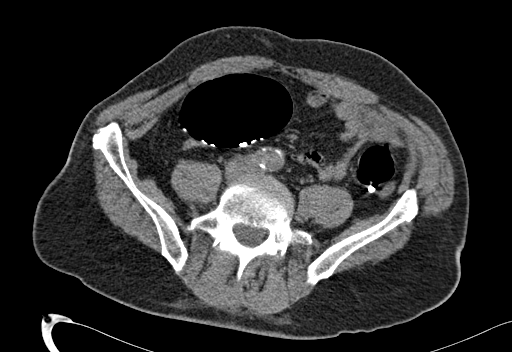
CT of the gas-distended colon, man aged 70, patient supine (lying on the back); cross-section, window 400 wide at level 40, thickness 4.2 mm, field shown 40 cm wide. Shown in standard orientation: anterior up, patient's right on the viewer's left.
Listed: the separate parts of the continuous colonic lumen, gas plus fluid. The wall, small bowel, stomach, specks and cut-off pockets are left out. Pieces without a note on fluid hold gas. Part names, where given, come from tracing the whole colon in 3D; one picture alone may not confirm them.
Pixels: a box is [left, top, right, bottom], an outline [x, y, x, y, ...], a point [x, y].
Level: about 3 cm below the iliac crests. Colon lumen: 2 pieces.
1. Cecum, near the midline: [182, 75, 291, 146]; 5.2 cm wide; gas, with bright residue at its wall.
2. Junction of the sigmoid and descending colon, on the patient's left: [361, 153, 392, 181]; 1.9 cm wide.